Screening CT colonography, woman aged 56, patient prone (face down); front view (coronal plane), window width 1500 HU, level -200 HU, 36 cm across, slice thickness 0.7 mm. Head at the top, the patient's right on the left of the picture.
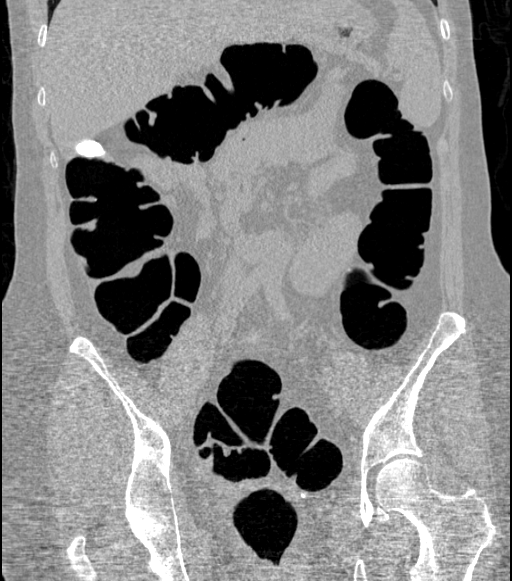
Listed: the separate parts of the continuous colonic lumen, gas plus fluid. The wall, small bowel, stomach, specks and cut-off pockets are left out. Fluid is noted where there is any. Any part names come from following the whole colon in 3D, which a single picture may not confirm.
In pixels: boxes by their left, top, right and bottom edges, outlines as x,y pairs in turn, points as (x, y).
The open lumen of the colon shows in 10 places.
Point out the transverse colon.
Across the midline, outline (256,43,280,44,283,53,287,45,310,52,316,72,296,98,283,105,275,99,269,108,254,101,256,113,246,112,229,127,205,160,195,150,191,162,183,163,128,137,126,123,131,119,140,131,136,115,143,110,153,126,157,113,146,106,165,94,171,99,177,86,199,86,214,103,205,84,211,74,233,93,222,53,232,45), 4.1 cm wide; on the patient's left, outline (370,80,387,86,397,101,395,109,400,118,425,138,431,166,429,181,383,182,379,175,381,157,373,144,393,135,379,131,358,138,349,132,345,121,348,103,356,86), 3.4 cm wide; on the patient's left, (l=358, t=189, r=431, b=288), 3.8 cm wide.
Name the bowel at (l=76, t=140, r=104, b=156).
Ascending colon near the hepatic flexure, 1.1 cm wide, fluid-filled, almost no gas, tagged (3070 HU).
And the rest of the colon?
Ascending colon near the cecum, on the patient's right, outline (74,158,100,160,125,172,135,169,142,176,142,180,135,182,136,187,149,186,158,194,157,200,137,207,144,210,161,205,171,216,169,232,152,235,162,241,161,245,145,250,114,273,99,278,89,275,87,258,78,253,71,240,76,230,94,231,98,218,73,223,70,208,73,201,95,202,98,198,71,195,66,168), 3.9 cm wide.
Cecum near the ascending colon, on the patient's right, outline (164,256,167,257,171,274,169,296,134,330,127,333,118,330,99,311,96,289,104,282,133,279,150,260), 3.5 cm wide.
Sigmoid colon near the rectum, near the midline, (l=217, t=360, r=280, b=441), 3.6 cm wide.
Rectum, near the midline, (l=234, t=490, r=296, b=563), 3.9 cm wide.
Sigmoid colon, on the patient's left, outline (293,408,303,410,316,429,301,455,320,440,332,443,339,450,340,471,325,487,315,490,302,488,296,481,298,474,288,475,270,452,275,426), 2.6 cm wide.
Sigmoid-descending junction, on the patient's left, (l=341, t=272, r=405, b=348), 2.9 cm wide.